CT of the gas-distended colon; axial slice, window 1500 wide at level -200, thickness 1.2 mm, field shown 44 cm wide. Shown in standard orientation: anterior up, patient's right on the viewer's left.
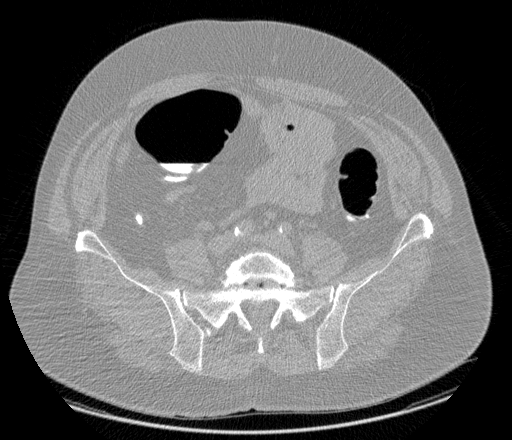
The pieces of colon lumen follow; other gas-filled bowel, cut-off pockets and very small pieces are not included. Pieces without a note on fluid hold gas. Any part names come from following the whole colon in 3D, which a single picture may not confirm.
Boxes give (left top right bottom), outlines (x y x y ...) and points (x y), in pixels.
The fluid lies against the back wall of the bowel, so the patient is supine (face up).
The slice lies about 4 cm below the iliac crests. 2 separate pieces of colon lumen.
1. Loop of colon, on the patient's right: (136 89 240 180); 6.4 cm wide; fluid fills about 10%, contrast-tagged, about 820 HU, up to 17 mm deep, fluid at (160 161 207 180).
2. Loop of colon, on the patient's left: (339 149 376 220); 2.6 cm wide; 5% of it is fluid, tagged (280 HU), up to 6 mm deep, fluid at (347 214 364 220).